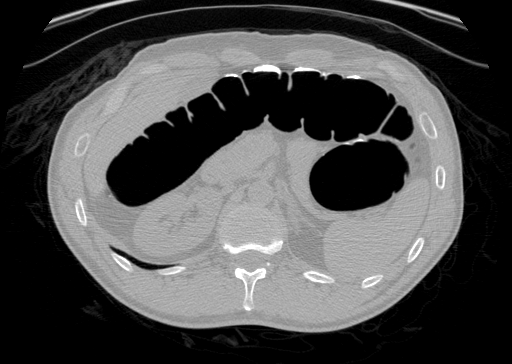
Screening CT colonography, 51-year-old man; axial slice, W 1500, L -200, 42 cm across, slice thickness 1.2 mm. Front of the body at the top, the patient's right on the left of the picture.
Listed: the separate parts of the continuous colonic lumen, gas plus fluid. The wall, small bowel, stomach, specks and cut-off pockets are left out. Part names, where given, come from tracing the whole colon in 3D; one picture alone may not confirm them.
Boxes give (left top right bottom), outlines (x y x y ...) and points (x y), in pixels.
The fluid lies against the anterior wall of the bowel, so the patient is prone (lying on the front).
Height: about 12 cm above the top of the iliac crests. 3 separate pieces of colon lumen.
| Part | Side | Place | Width | Content |
| --- | --- | --- | --- | --- |
| transverse colon running into the hepatic flexure | across the midline | outline (264 65 279 70 278 80 287 75 288 92 294 70 305 67 324 80 358 75 392 95 394 104 374 131 340 141 333 129 328 139 310 136 302 116 299 127 282 130 266 113 173 188 137 205 117 198 107 171 127 145 148 139 145 130 153 124 173 127 166 115 181 107 191 123 188 104 204 94 225 111 213 86 233 73 248 96 242 74) | 4.7 cm | under 5% fluid, tagged bright, near 1150 HU, up to 7 mm deep, fluid at (251 65 279 73), (294 67 311 72) and (347 75 361 79) |
| descending colon | on the patient's left | (310 140 407 210) | 5.2 cm | gas only |
| transverse colon | on the patient's left | outline (398 106 405 109 407 115 410 117 412 126 410 133 403 139 399 139 381 131) | 1.9 cm | gas only |